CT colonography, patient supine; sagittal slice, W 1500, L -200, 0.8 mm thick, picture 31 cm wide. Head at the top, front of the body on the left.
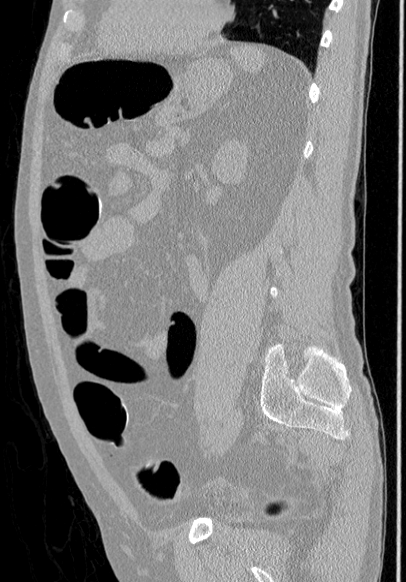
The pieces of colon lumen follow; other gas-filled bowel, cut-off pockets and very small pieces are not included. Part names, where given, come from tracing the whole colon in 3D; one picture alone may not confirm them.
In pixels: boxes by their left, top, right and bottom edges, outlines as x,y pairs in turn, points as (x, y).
The plane lies 5 cm left of the midline. 4 separate pieces of colon lumen.
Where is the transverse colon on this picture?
(l=41, t=176, r=98, b=243), 4.1 cm wide, gas-filled; some tagged residue lies along the wall; (l=54, t=60, r=172, b=127), 4.3 cm wide, filled with gas.
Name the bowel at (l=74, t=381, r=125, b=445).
Sigmoid colon, 3.1 cm wide, gas, with bright residue at its wall.
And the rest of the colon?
Sigmoid colon, (l=138, t=461, r=179, b=497), 2.1 cm wide, gas only.